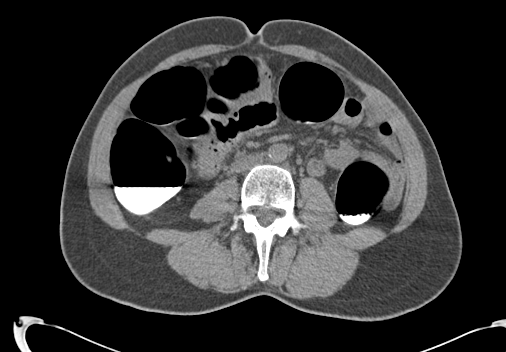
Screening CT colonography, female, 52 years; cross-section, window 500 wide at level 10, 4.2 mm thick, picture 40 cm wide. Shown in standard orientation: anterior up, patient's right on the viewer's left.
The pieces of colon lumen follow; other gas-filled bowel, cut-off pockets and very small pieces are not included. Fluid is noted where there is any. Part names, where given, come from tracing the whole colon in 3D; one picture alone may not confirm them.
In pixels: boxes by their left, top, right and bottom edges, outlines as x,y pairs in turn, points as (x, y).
Patient supine: fluid settles along the back wall.
Height: about 2 cm above the iliac crests. 6 separate pieces of colon lumen.
| Part | Side | Place | Width | Content |
| --- | --- | --- | --- | --- |
| ascending colon | on the patient's right | (l=111, t=120, r=184, b=213) | 4.4 cm | fluid fills about 25%, contrast-tagged, about 850 HU, up to 23 mm deep, fluid at (l=115, t=184, r=179, b=213) |
| transverse colon | on the patient's right | (l=132, t=67, r=203, b=123) | 3.5 cm | gas |
| ascending colon | on the patient's right | outline (195,119,203,123,203,128,199,129,195,134,185,134,181,130,181,125,185,122,190,122) | 1.1 cm | gas |
| cecum near the ascending colon | near the midline | (l=213, t=58, r=254, b=94) | 2.2 cm | gas |
| transverse colon | on the patient's left | (l=280, t=63, r=342, b=120) | 4.1 cm | gas |
| descending colon | on the patient's left | (l=337, t=164, r=385, b=224) | 2.9 cm | 15% of it is fluid, contrast-tagged, about 830 HU, up to 10 mm deep, fluid at (l=339, t=212, r=368, b=224) |